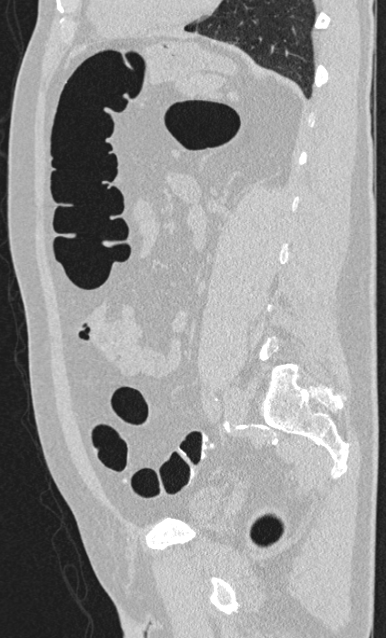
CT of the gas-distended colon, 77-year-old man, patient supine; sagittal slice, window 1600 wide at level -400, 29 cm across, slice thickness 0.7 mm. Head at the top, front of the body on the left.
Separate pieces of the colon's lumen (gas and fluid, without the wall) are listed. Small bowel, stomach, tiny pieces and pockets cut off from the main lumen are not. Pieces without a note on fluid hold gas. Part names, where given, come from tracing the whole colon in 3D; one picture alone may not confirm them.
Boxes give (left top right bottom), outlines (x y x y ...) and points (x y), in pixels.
The plane lies 4 cm left of the midline. 8 separate pieces of colon lumen.
1. Colon: outline (105 51 119 53 130 70 126 54 136 53 144 68 138 93 121 95 127 101 122 110 102 108 113 123 104 141 111 147 107 153 115 155 116 174 100 182 121 194 121 212 108 218 122 219 127 235 100 243 127 245 129 254 111 263 99 286 87 289 75 284 55 255 56 237 77 234 54 229 56 209 74 205 53 197 51 176 57 169 51 138 68 80 86 59); 4.0 cm wide.
2. Colon: (92 425 126 470); 2.0 cm wide.
3. Colon: (112 387 147 424); 2.2 cm wide.
4. Colon: (132 469 158 497); 1.9 cm wide.
5. Colon: (160 453 189 493); 2.0 cm wide; gas-filled; some tagged residue lies along the wall.
6. Colon: (165 100 239 149); 3.5 cm wide.
7. Colon: outline (192 432 199 432 201 434 204 434 207 439 205 442 205 455 202 459 199 459 195 463 187 455 187 453 180 447 182 442 186 440 187 435); 1.6 cm wide; about 25% fluid, tagged (440 HU), up to 6 mm deep, fluid at (200 434 207 459).
8. Colon: (251 516 282 544); 1.9 cm wide.